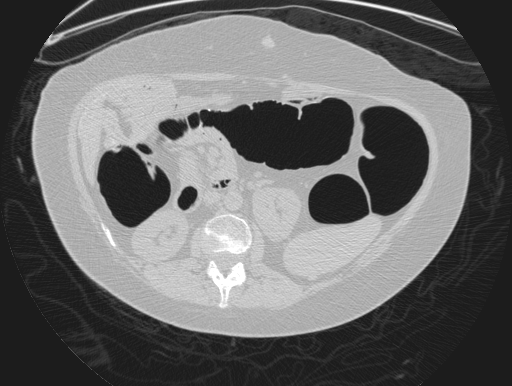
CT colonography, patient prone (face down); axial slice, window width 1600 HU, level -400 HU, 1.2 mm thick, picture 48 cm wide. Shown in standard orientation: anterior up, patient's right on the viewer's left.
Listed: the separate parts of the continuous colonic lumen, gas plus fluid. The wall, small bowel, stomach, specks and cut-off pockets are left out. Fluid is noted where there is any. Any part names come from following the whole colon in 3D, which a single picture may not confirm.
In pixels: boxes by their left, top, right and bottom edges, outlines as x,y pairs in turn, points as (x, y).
The slice lies about 9 cm above the top of the iliac crests. 7 separate pieces of colon lumen.
Colon, on the patient's right, at (l=98, t=147, r=169, b=226): 4.8 cm wide. Colon, on the patient's right, at (l=137, t=144, r=150, b=153): 0.6 cm wide. Colon, on the patient's right, at (l=159, t=120, r=186, b=138): 1.6 cm wide. Colon, on the patient's right, at (l=188, t=113, r=198, b=127): 0.9 cm wide. Colon, on the patient's left, at (l=200, t=98, r=353, b=169): 5.5 cm wide. Colon, on the patient's left, at (l=309, t=174, r=368, b=223): 4.4 cm wide. Colon, on the patient's left, at (l=359, t=107, r=428, b=214): 5.0 cm wide.
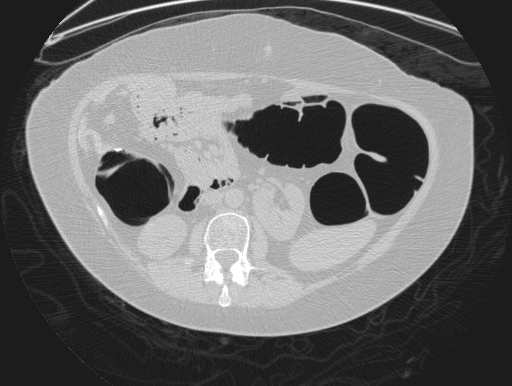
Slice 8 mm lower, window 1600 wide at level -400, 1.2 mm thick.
The open lumen of the colon shows in 6 places.
Colon, on the patient's right, at (l=96, t=159, r=168, b=224): 5.2 cm wide. Colon, on the patient's right, at outline (108,152,121,153,126,157,128,155,129,158,112,166,99,169,103,164,102,158): 1.3 cm wide. Colon, on the patient's right, at (l=162, t=166, r=172, b=186): 0.4 cm wide. Colon, on the patient's left, at (l=234, t=101, r=345, b=167): 4.4 cm wide. Colon, on the patient's left, at (l=310, t=173, r=365, b=224): 4.7 cm wide. Colon, on the patient's left, at (l=352, t=104, r=427, b=213): 4.5 cm wide.
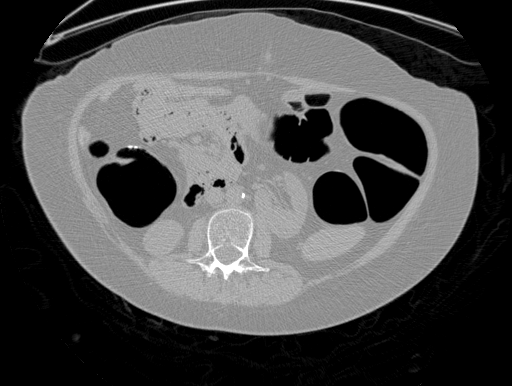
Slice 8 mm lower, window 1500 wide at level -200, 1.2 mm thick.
The open lumen of the colon shows in 5 places.
Colon, on the patient's right, at (l=97, t=148, r=175, b=226): 5.6 cm wide, gas, with bright residue at its wall. Colon, on the patient's left, at (l=273, t=109, r=331, b=162): 3.1 cm wide. Colon, on the patient's left, at (l=313, t=172, r=366, b=223): 4.4 cm wide. Colon, on the patient's left, at outline (363,98,396,109,419,126,426,145,421,174,383,153,362,150,350,142,341,124,341,110,350,101): 4.7 cm wide. Colon, on the patient's left, at outline (358,157,372,159,418,181,408,200,388,219,376,221,370,216,364,186,353,166,354,160): 4.0 cm wide.